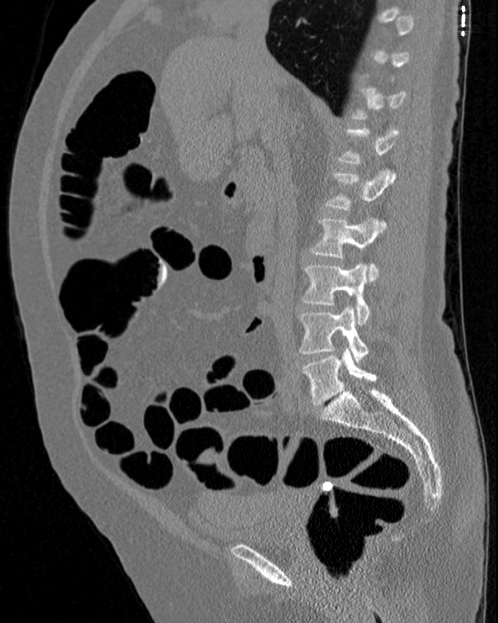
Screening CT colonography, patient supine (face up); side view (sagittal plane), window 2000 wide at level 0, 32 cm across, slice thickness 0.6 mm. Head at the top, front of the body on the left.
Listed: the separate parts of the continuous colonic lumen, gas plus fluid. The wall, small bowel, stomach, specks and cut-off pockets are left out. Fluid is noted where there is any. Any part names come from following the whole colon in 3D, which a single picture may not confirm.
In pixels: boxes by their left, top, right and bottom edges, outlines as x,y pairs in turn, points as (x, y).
The plane lies 2 cm right of the midline. 10 separate pieces of colon lumen.
Loop of colon at (l=59, t=249, r=158, b=336): 4.1 cm wide, gas-filled; some tagged residue lies along the wall. Loop of colon at outline (131,72,146,74,154,85,146,129,137,134,137,146,121,156,101,158,94,179,96,189,89,197,88,224,79,227,63,220,61,214,71,212,61,206,62,195,88,198,61,188,63,176,81,177,62,167,63,155,74,154,66,138,95,96,117,75): 3.7 cm wide. Loop of colon at (l=65, t=228, r=83, b=237): 0.6 cm wide. Loop of colon at outline (133,164,139,165,149,171,151,175,149,183,150,191,154,188,157,181,162,179,169,194,167,198,165,196,162,198,161,196,157,199,153,196,141,196,133,193,127,187,125,180,126,170): 1.6 cm wide. Loop of colon at outline (198,428,213,429,220,437,222,448,217,451,214,446,206,447,190,463,205,466,214,465,218,474,219,472,220,475,231,481,232,485,228,488,208,488,190,467,189,461,179,457,176,445,180,435,188,429): 1.7 cm wide. Loop of colon at (l=228, t=437, r=277, b=484): 2.6 cm wide. Loop of colon at (l=284, t=438, r=318, b=486): 1.8 cm wide. Loop of colon at outline (334,487,358,495,391,498,403,507,399,520,374,519,374,526,382,528,362,537,359,557,349,561,344,574,342,570,339,573,336,570,334,574,321,562,307,528,321,495,328,497,329,517,335,523,338,521,340,506,336,504): 2.8 cm wide, gas, with bright residue at its wall. Loop of colon at (l=324, t=437, r=372, b=476): 2.2 cm wide. Loop of colon at outline (385,454,390,458,400,460,406,466,407,478,403,485,398,488,397,486,393,488,391,485,385,488,379,488,378,486,361,485,351,480,379,459,380,461,382,455,384,456): 1.8 cm wide.